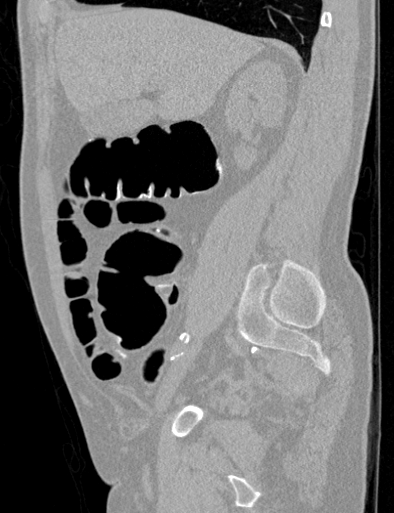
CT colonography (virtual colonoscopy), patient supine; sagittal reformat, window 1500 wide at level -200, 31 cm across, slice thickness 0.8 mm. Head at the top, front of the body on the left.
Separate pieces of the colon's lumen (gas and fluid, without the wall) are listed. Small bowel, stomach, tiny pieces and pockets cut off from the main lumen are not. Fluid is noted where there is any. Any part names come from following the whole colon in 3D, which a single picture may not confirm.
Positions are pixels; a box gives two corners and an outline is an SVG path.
The plane lies 6 cm right of the midline. The open lumen of the colon shows in 2 places.
| Part | Place | Width | Content |
| --- | --- | --- | --- |
| transverse colon running into the hepatic flexure | x1=70 y1=121 x2=221 y2=199 | 4.5 cm | under 5% fluid, tagged bright, near 260 HU, up to 5 mm deep, fluid at x1=215 y1=156 x2=221 y2=177 |
| cecum near the ascending colon | outline M135 230L176 246L181 255L171 271L142 277L160 298L165 317L147 342L127 348L121 344L122 337L104 323L101 314L107 309L98 300V281L100 271H120L105 265L106 252L124 234Z | 4.4 cm | gas |